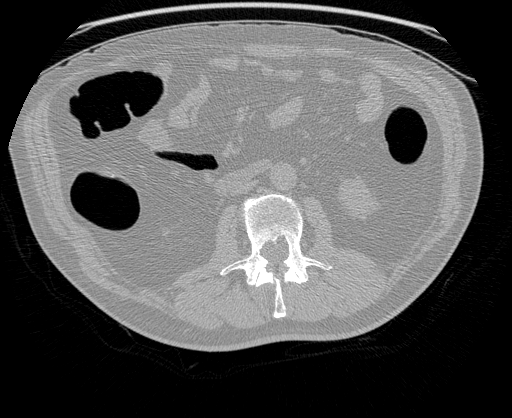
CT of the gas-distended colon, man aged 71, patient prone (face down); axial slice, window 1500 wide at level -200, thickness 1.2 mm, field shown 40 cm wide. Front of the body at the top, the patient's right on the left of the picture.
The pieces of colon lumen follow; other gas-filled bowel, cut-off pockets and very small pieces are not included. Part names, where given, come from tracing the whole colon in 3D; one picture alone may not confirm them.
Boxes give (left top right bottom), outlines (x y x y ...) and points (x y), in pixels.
Height: about 7 cm above the top of the iliac crests. The open lumen of the colon shows in 3 places.
| Part | Side | Place | Width | Content |
| --- | --- | --- | --- | --- |
| transverse colon | on the patient's right | outline (136 71 149 73 160 80 161 93 155 103 145 113 135 115 130 104 125 102 123 106 129 117 125 125 103 130 100 122 95 120 92 123 98 135 84 135 80 119 71 112 71 98 77 98 80 87 88 81) | 3.3 cm | gas-filled, no fluid |
| ascending colon | on the patient's right | (71 173 139 229) | 3.7 cm | filled with gas |
| descending colon | on the patient's left | (385 108 426 163) | 3.1 cm | no fluid |
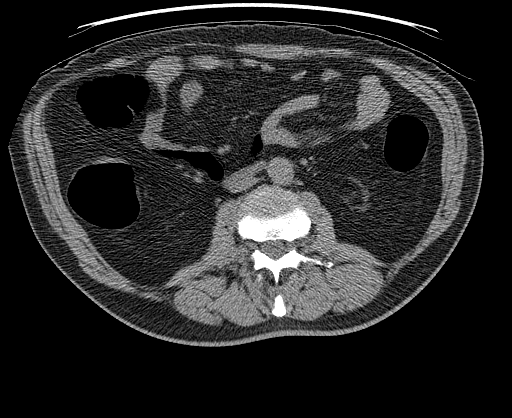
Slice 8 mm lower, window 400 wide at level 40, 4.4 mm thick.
3 separate pieces of colon lumen.
| Part | Side | Place | Width | Content |
| --- | --- | --- | --- | --- |
| ascending colon | on the patient's right | (68 153 138 227) | 4.4 cm | about 10% fluid, untagged (10 HU), up to 12 mm deep, fluid at (84 153 128 168) |
| transverse colon | on the patient's right | (79 76 140 124) | 3.0 cm | gas only |
| descending colon | on the patient's left | (385 117 426 169) | 3.0 cm | filled with gas |
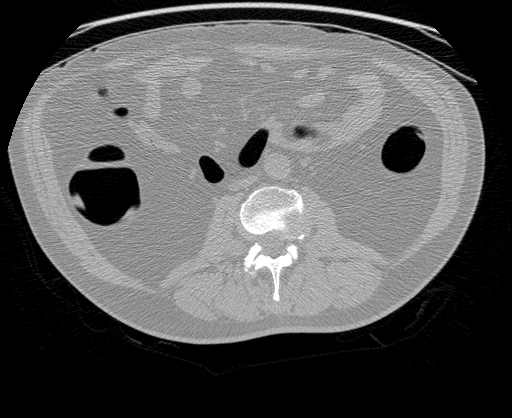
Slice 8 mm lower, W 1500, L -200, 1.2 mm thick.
Colon lumen: 2 pieces.
| Part | Side | Place | Width | Content |
| --- | --- | --- | --- | --- |
| ascending colon | on the patient's right | (70 146 139 224) | 4.3 cm | almost all gas |
| descending colon | on the patient's left | (382 127 424 171) | 3.0 cm | filled with gas |